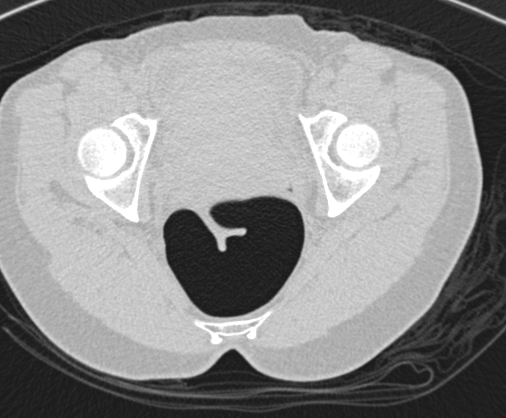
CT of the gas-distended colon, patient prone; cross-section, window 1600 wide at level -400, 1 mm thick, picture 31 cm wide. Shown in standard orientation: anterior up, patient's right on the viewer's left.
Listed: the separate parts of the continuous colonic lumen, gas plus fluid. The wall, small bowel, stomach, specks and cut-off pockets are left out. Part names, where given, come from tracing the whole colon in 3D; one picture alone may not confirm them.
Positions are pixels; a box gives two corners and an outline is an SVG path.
The slice lies about 11 cm below the iliac crests. One piece of colon lumen.
Loop of colon, near the midline, at x1=164 y1=197 x2=303 y2=316: 4.0 cm wide, gas only.
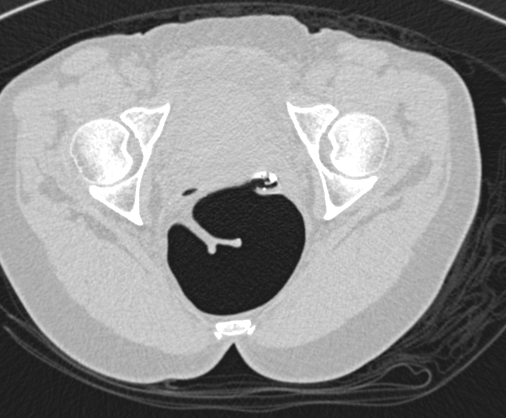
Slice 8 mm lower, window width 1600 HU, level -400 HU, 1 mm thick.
Colon lumen: one piece.
Loop of colon, near the midline, at x1=168 y1=172 x2=304 y2=314: 4.0 cm wide, under 5% fluid, contrast-tagged, about 440 HU, up to 6 mm deep, fluid at x1=252 y1=172 x2=266 y2=180.
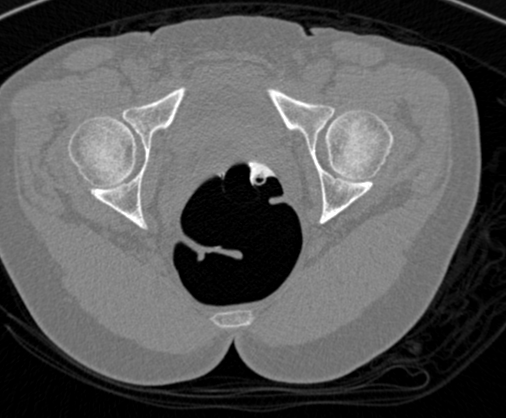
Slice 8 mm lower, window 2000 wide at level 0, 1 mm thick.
One piece of colon lumen.
Loop of colon, near the midline, at x1=174 y1=163 x2=301 y2=304: 4.1 cm wide, a little fluid, tagged (780 HU), up to 10 mm deep, fluid at x1=251 y1=163 x2=274 y2=179.